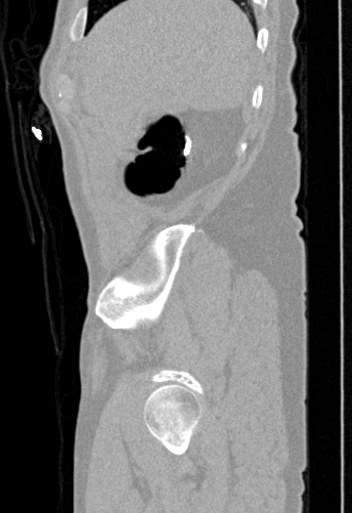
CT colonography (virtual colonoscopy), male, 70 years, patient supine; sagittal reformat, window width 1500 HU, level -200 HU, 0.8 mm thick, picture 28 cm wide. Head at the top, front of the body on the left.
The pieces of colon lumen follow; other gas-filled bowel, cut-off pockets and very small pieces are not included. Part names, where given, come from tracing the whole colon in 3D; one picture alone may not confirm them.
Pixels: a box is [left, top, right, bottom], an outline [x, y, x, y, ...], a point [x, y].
The plane lies 11 cm right of the midline. Colon lumen: one piece.
Ascending colon near the right colic (hepatic) flexure at outline [166, 116, 178, 121, 181, 131, 190, 141, 189, 151, 184, 157, 184, 165, 178, 168, 179, 176, 169, 189, 161, 193, 138, 195, 126, 184, 127, 167, 135, 163, 138, 156, 153, 150, 150, 144, 139, 148, 139, 141, 149, 127]: 3.2 cm wide, 5% of it is fluid, tagged (1170 HU), up to 8 mm deep, fluid at [181, 135, 190, 156].